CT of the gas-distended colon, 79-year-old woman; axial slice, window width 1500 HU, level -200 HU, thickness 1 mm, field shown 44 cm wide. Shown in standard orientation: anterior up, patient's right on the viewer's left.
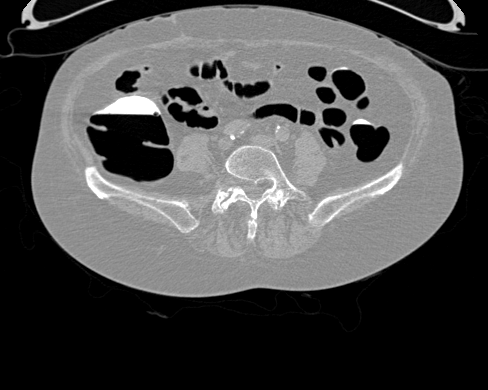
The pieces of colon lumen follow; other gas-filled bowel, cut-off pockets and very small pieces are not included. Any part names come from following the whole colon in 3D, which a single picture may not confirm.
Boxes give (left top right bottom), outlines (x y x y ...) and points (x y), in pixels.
Position: prone (lying on the front), as the fluid layers on the front side.
Level: about 2 cm below the iliac crests. The open lumen of the colon shows in 4 places.
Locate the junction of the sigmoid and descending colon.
Sigmoid colon near the descending colon, on the patient's left, (333 67 364 99), 2.1 cm wide, filled with gas; on the patient's left, (350 125 388 161), 2.4 cm wide, gas, with bright residue at its wall; on the patient's left, (357 98 368 108), 0.7 cm wide, no fluid.
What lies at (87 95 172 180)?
Cecum, 4.3 cm wide, fluid fills about 20%, tagged bright, near 940 HU, up to 20 mm deep, fluid at (96 95 159 116).